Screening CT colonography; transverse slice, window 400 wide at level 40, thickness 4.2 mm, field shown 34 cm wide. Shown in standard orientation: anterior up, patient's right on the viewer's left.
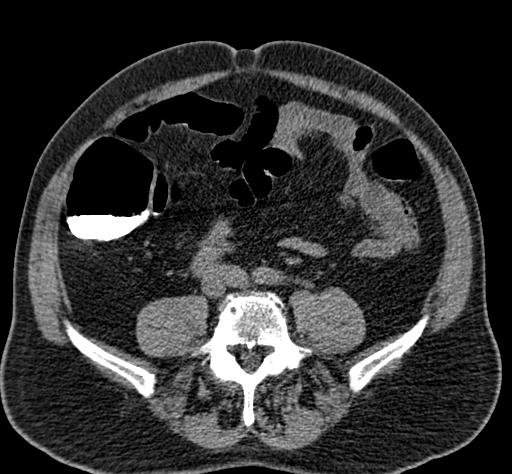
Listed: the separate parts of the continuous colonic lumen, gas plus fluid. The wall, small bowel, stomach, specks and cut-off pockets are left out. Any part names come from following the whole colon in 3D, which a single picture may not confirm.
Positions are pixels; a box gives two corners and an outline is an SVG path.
The fluid lies against the back wall of the bowel, so the patient is supine (lying on the back).
Height: about 1 cm below the iliac crests. 3 separate pieces of colon lumen.
1. Colonic loop, on the patient's right: x1=68 y1=139 x2=151 y2=238; 3.9 cm wide; about 25% fluid, tagged bright, near 1380 HU, up to 18 mm deep, fluid at x1=130 y1=211 x2=140 y2=229 and x1=71 y1=212 x2=123 y2=238.
2. Colonic loop, on the patient's right: x1=155 y1=178 x2=166 y2=209; 0.7 cm wide; gas-filled, no fluid.
3. Colonic loop, on the patient's left: x1=374 y1=140 x2=413 y2=177; 2.1 cm wide; filled with gas.